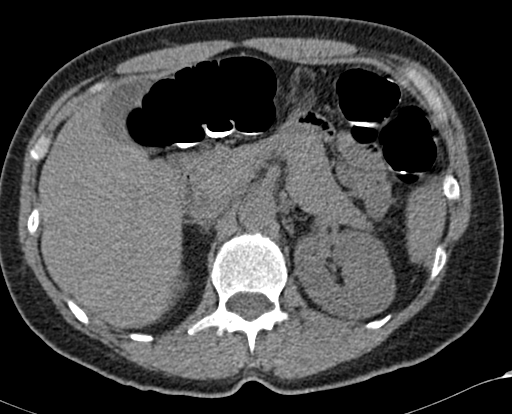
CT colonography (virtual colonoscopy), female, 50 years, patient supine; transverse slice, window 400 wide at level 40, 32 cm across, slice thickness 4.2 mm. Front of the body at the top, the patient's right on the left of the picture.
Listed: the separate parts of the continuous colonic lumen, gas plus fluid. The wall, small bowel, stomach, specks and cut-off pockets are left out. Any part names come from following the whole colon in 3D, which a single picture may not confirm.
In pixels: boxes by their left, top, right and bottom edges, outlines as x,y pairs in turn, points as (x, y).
Height: about 11 cm above the iliac crests. Colon lumen: 5 pieces.
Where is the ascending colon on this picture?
On the patient's right, outline (138,112,142,114,155,137,155,141,143,141,134,135,130,123,132,117,135,113), 1.1 cm wide, gas only; right colic (hepatic) flexure running into the ascending colon, near the midline, (l=143, t=58, r=274, b=142), 3.5 cm wide, under 5% fluid, tagged (1250 HU), up to 5 mm deep, fluid at (l=207, t=129, r=230, b=136).
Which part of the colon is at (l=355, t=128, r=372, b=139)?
Transverse colon, 0.6 cm wide, gas only.
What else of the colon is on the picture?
Transverse colon, on the patient's left, (l=339, t=71, r=398, b=119), 2.4 cm wide, gas only.
Descending colon near the splenic flexure, on the patient's left, (l=382, t=116, r=434, b=170), 2.4 cm wide, gas-filled, no fluid.